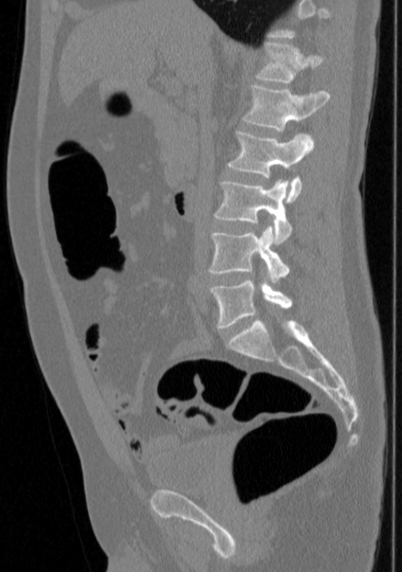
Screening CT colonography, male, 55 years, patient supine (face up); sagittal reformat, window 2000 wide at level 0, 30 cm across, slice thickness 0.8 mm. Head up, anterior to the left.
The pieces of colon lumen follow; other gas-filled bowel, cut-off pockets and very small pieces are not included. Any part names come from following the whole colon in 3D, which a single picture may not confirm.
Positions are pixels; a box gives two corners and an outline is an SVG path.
The plane lies 2 cm right of the midline. Colon lumen: 5 pieces.
1. Transverse colon: x1=49 y1=142 x2=123 y2=279; 4.5 cm wide; gas-filled, no fluid.
2. Hepatic flexure: x1=109 y1=95 x2=129 y2=114; 1.3 cm wide; gas only.
3. Sigmoid colon: outline M199 360L224 362L245 373L232 402L224 408L205 400L202 395L205 386L197 372L192 377L195 388L193 396L183 399L160 396L159 382L167 371L179 363Z; 2.7 cm wide; no fluid.
4. Upper rectum or lowest sigmoid colon: outline M258 373L290 381L309 395L308 402L300 410L260 411L248 420H238L233 413L251 377Z; 2.8 cm wide; filled with gas.
5. Rectum: x1=234 y1=414 x2=335 y2=502; 4.7 cm wide; filled with gas.